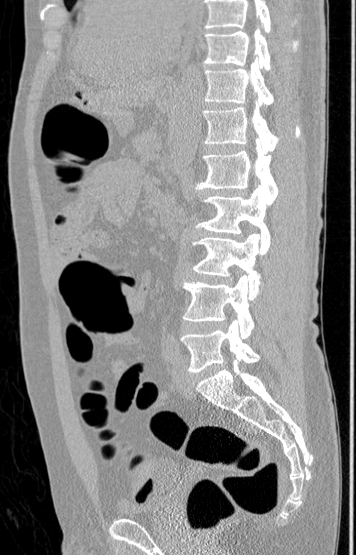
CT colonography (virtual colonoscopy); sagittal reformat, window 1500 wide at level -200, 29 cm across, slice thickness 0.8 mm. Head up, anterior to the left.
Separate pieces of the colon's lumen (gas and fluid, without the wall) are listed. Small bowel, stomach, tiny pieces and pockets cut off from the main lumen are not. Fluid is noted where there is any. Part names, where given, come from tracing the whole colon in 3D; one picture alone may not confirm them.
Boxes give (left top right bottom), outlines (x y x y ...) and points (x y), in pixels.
The fluid lies against the posterior wall of the bowel, so the patient is supine (lying on the back).
The plane lies 1 cm left of the midline. 10 separate pieces of colon lumen.
1. Colon: (41 104 107 164); 3.6 cm wide.
2. Colon: (57 167 81 181); 1.1 cm wide.
3. Colon: (59 261 133 333); 4.5 cm wide.
4. Colon: (81 393 106 426); 1.4 cm wide.
5. Colon: (103 446 112 456); 0.7 cm wide.
6. Colon: outline (154 478 162 478 164 483 169 482 170 485 166 486 162 490 158 490 156 493 146 495 143 501 139 502 136 499 136 496 146 483 150 479); 1.1 cm wide; about 55% fluid, untagged (20 HU), up to 20 mm deep, fluid at (147 478 170 495).
7. Colon: (151 412 187 449); 2.4 cm wide.
8. Colon: outline (206 426 224 429 232 433 234 438 235 436 244 442 245 446 240 450 238 456 240 459 256 449 258 452 256 466 249 469 239 467 238 457 227 463 220 460 209 462 186 455 192 432 199 427); 2.8 cm wide.
9. Rectum: (187 480 233 528); 3.1 cm wide.
10. Colon: outline (271 463 284 471 285 480 288 483 284 493 267 511 257 513 245 509 226 489 224 479 252 477); 3.0 cm wide; 15% of it is fluid, not tagged, about 50 HU, up to 11 mm deep, fluid at (276 469 288 498).